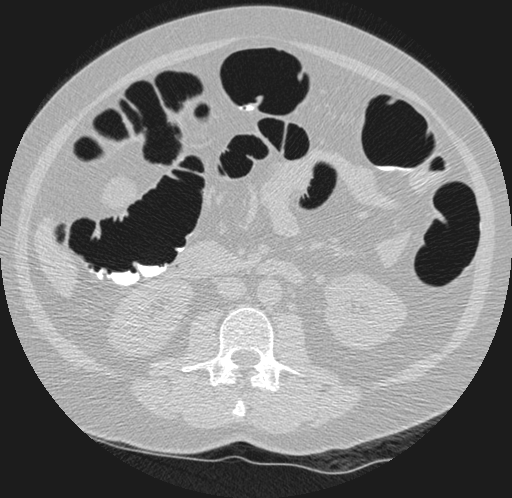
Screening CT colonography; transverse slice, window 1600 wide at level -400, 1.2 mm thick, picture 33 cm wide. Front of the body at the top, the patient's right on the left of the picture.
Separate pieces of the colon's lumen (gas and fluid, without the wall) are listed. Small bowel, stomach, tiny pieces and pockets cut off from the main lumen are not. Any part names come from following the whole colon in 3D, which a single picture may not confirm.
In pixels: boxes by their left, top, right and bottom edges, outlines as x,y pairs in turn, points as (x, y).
Patient supine (lying on the back): fluid settles along the back wall.
Level: about 7 cm above the iliac crests. Colon lumen: 10 pieces.
1. Colon, on the patient's right: outline (174,170,202,178,203,186,199,190,201,202,194,226,183,237,184,244,173,248,176,254,170,265,156,275,141,275,127,285,106,275,99,278,93,272,94,264,70,247,73,223,80,219,94,222,89,239,99,240,102,220,122,222,129,216,128,208,155,189,164,176,178,181); 4.0 cm wide; fluid fills about 10%, tagged bright, near 1060 HU, fluid at outline (164,262,170,263,170,265,163,271,152,276,141,275,135,282,127,285,117,283,106,275,102,278,99,278,93,272,99,269,101,270,102,267,106,274,111,273,112,270,121,272,129,269,132,272,136,272,138,270,139,263,144,265,159,265,163,264).
2. Colon, on the patient's right: (l=75, t=138, r=100, b=159); 1.3 cm wide; gas only.
3. Colon, on the patient's right: outline (109,110,112,110,119,115,121,122,124,126,126,134,121,138,120,137,117,139,108,134,103,134,100,130,95,127,94,122,96,118); 1.5 cm wide; gas only.
4. Colon, on the patient's right: outline (141,81,151,85,167,125,178,129,179,132,173,136,179,147,169,163,153,162,145,157,144,146,147,142,148,128,142,125,142,128,136,131,133,120,121,105,122,100,140,120,142,118,138,107,126,96,126,91,131,85); 2.0 cm wide; gas-filled, no fluid.
5. Colon, on the patient's right: outline (164,72,190,74,200,83,201,91,190,96,187,94,183,100,178,100,178,108,175,110,165,103,156,84,156,78); 1.9 cm wide; gas only.
6. Colon, on the patient's right: (l=180, t=156, r=203, b=171); 0.8 cm wide; no fluid.
7. Colon, on the patient's right: (l=195, t=105, r=207, b=116); 0.7 cm wide; filled with gas.
8. Colon, near the midline: (l=221, t=48, r=307, b=114); 3.1 cm wide; under 5% fluid, tagged bright, near 300 HU, up to 6 mm deep, fluid at (l=239, t=102, r=254, b=110).
9. Colon, on the patient's left: (l=362, t=95, r=433, b=170); 4.0 cm wide; fluid fills about 5%, contrast-tagged, about 420 HU, up to 4 mm deep, fluid at (l=377, t=165, r=408, b=170).
10. Colon, on the patient's left: (l=415, t=182, r=479, b=285); 3.1 cm wide; gas-filled, no fluid.